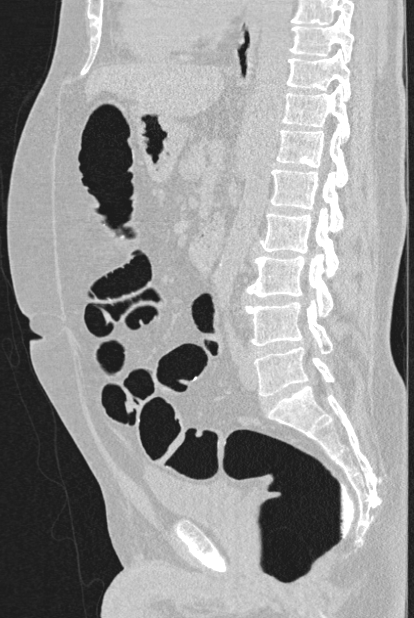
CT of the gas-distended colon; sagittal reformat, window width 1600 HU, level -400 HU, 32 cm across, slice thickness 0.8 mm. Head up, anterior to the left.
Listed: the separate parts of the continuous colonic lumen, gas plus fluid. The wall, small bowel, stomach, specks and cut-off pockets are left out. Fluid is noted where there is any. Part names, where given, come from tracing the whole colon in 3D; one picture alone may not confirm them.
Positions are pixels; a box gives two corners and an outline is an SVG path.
Patient supine (lying on the back): fluid settles along the posterior wall.
The plane lies in the midline. The open lumen of the colon shows in 5 places.
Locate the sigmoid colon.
x1=139 y1=397 x2=179 y2=459, 2.8 cm wide; x1=157 y1=344 x2=206 y2=391, 2.6 cm wide; x1=165 y1=429 x2=217 y2=478, 3.1 cm wide.
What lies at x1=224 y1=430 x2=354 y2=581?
Rectum near the sigmoid colon, 5.8 cm wide, fluid fills about 5%, contrast-tagged, about 550 HU, up to 12 mm deep, fluid at x1=339 y1=484 x2=354 y2=539.
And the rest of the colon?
Transverse colon, x1=79 y1=104 x2=132 y2=236, 3.9 cm wide.